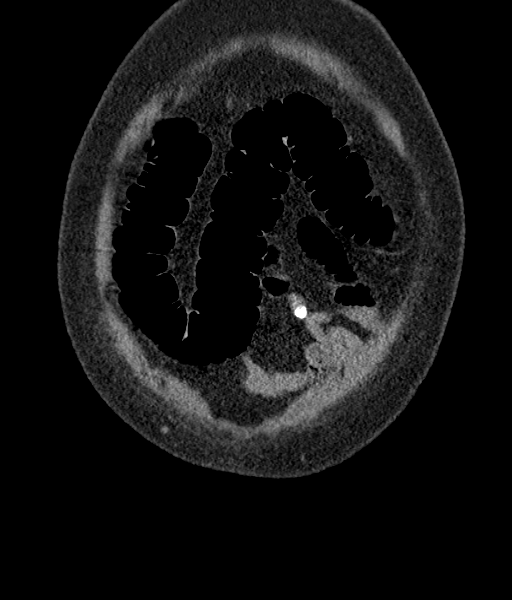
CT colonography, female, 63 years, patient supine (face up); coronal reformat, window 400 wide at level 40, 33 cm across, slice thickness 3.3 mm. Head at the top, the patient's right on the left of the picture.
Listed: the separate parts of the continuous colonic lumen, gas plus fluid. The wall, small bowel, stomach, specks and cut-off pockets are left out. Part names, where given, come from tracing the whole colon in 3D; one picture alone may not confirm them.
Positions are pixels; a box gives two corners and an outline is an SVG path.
One piece of colon lumen.
| Part | Side | Place | Width | Content |
| --- | --- | --- | --- | --- |
| transverse colon near the right colic (hepatic) flexure | across the midline | outline M296 94L314 99L340 126L344 141L335 150L346 148L344 161L356 155L363 162L370 187L362 198L379 201L390 231L383 241L370 233L359 242L356 230L346 235L344 222L329 220L333 207L320 209L313 200L318 189L307 188L316 174L296 173L297 144L281 134L290 165L283 170L267 162L287 182L283 192L269 198L281 204L273 224L254 234L264 251L259 269L247 270L256 277L260 296L247 306L257 310L249 339L237 354L220 360H183L164 349L122 301L116 237L125 212L132 210L129 190L148 187L139 179L150 173L147 164L158 165L159 153H149L166 124L189 121L192 134L208 141L209 155L194 175L191 193L181 196L187 204L182 219L157 223L172 232L171 246L163 253L138 252L165 260L164 268L149 276L168 275L174 283L176 297L164 307L178 303L172 311L183 309L180 347L190 338L191 314L202 316L193 302L200 290L198 265L204 234L215 221V190L235 173L226 166L227 156L249 155L235 144L234 130L253 110L263 114L267 104L284 106Z | 3.6 cm | gas only |